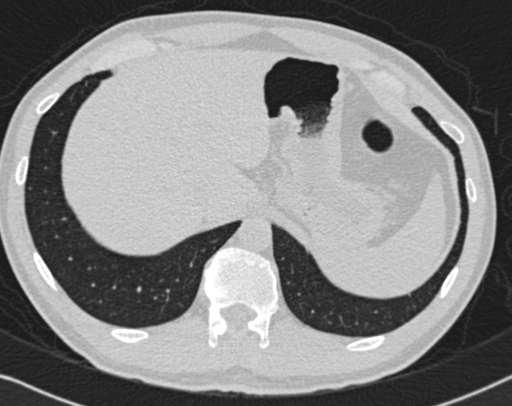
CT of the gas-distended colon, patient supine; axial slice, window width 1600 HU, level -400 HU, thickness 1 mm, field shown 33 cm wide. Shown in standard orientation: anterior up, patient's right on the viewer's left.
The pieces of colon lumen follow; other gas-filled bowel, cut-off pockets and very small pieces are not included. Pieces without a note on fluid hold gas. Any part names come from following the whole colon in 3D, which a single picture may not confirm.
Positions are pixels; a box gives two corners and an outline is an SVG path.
The slice lies about 16 cm above the top of the iliac crests. The open lumen of the colon shows in one place.
1. Left colic (splenic) flexure, on the patient's left: x1=363 y1=121 x2=391 y2=150; 1.6 cm wide.